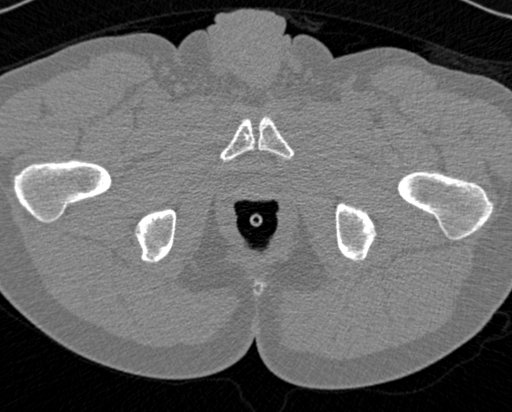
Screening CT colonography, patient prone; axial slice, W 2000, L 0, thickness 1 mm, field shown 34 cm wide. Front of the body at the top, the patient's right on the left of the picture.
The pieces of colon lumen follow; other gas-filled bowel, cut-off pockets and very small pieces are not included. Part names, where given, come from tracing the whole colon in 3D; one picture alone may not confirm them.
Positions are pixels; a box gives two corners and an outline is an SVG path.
Height: about 17 cm below the top of the iliac crests. One piece of colon lumen.
1. Rectum, near the midline: x1=235 y1=201 x2=277 y2=247; 2.5 cm wide; gas-filled, no fluid.